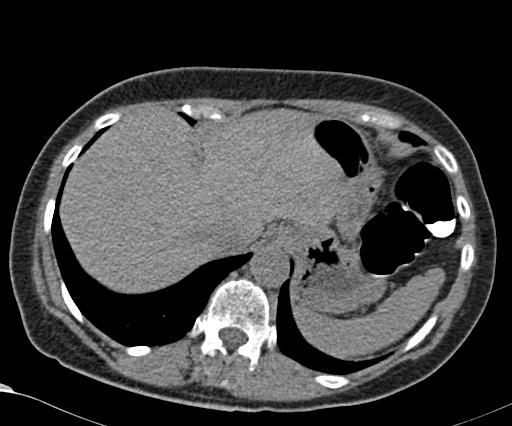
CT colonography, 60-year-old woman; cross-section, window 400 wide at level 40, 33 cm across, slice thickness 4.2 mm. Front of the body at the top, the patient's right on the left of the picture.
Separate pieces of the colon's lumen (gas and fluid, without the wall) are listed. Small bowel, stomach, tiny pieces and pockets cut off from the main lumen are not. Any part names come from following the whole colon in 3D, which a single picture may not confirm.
In pixels: boxes by their left, top, right and bottom edges, outlines as x,y pairs in turn, points as (x, y).
Patient supine (face up): fluid settles along the posterior wall.
Height: about 16 cm above the top of the iliac crests. Colon lumen: 2 pieces.
Descending colon running into the left colic (splenic) flexure, on the patient's left, at (l=362, t=206, r=427, b=272): 3.0 cm wide, no fluid. Left colic (splenic) flexure, on the patient's left, at outline (421,164,426,165,428,169,440,171,446,180,454,223,452,231,445,236,434,235,427,226,423,212,410,204,408,196,404,198,399,193,399,183,406,172): 2.6 cm wide, about 15% fluid, tagged (1260 HU), up to 12 mm deep, fluid at (l=427, t=218, r=454, b=236).